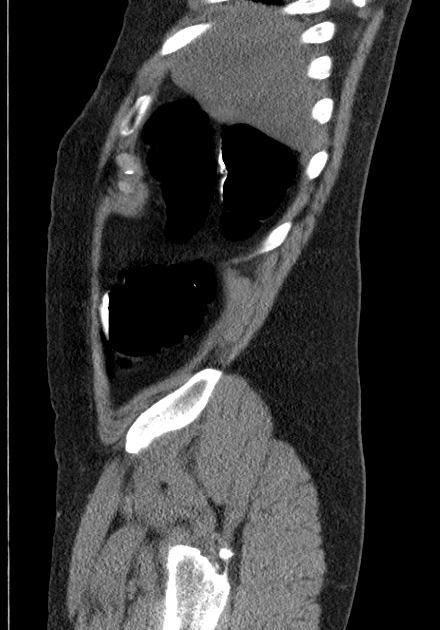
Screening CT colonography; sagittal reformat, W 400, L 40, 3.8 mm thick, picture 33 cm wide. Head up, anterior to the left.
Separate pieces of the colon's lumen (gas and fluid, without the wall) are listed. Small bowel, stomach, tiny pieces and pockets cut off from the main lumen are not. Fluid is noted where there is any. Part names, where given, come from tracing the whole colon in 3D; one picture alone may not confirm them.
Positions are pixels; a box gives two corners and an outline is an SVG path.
Position: prone (face down), as the fluid layers on the anterior side.
The plane lies 13 cm right of the midline. Colon lumen: 5 pieces.
| Part | Place | Width | Content |
| --- | --- | --- | --- |
| loop of colon | x1=101 y1=266 x2=203 y2=354 | 5.1 cm | fluid fills about 5%, tagged bright, near 330 HU, up to 8 mm deep, fluid at x1=101 y1=292 x2=111 y2=340 |
| loop of colon | x1=145 y1=104 x2=214 y2=234 | 4.0 cm | gas |
| loop of colon | outline M190 265L203 266L208 271L211 285L209 296L206 297L196 283L188 269V266Z | 1.2 cm | gas |
| loop of colon | x1=219 y1=126 x2=294 y2=217 | 4.6 cm | under 5% fluid, tagged (500 HU), up to 6 mm deep, fluid at x1=219 y1=153 x2=226 y2=166 |
| loop of colon | x1=224 y1=214 x2=256 y2=235 | 1.5 cm | gas |